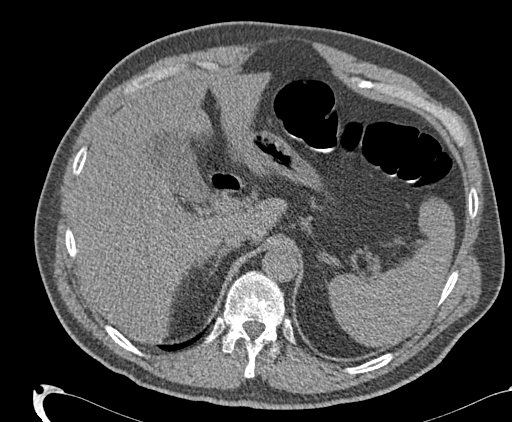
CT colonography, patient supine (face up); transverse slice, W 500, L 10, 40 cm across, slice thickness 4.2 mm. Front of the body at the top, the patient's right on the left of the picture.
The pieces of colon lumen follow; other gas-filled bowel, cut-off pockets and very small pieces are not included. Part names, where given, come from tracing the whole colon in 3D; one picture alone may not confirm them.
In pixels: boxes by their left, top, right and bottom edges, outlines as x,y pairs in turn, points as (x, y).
The slice lies about 20 cm above the iliac crests. The open lumen of the colon shows in 3 places.
Transverse colon near the splenic flexure, on the patient's left, at (l=275, t=83, r=336, b=147): 2.9 cm wide, gas-filled; some tagged residue lies along the wall. Splenic flexure, on the patient's left, at (l=346, t=128, r=360, b=147): 0.8 cm wide, gas-filled, no fluid. Descending colon running into the splenic flexure, on the patient's left, at (l=363, t=125, r=450, b=179): 3.1 cm wide, gas, with bright residue at its wall.
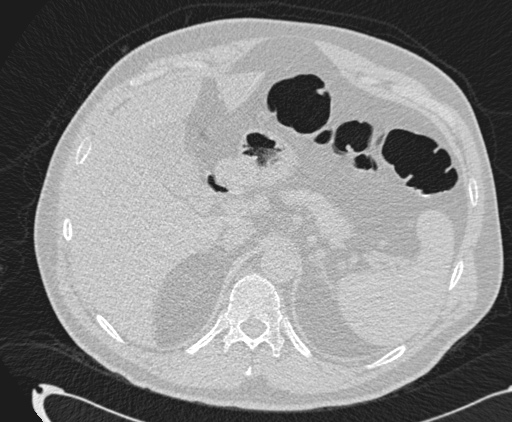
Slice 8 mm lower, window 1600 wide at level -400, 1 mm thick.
The open lumen of the colon shows in 3 places.
Transverse colon, on the patient's left, at (l=268, t=75, r=329, b=132): 3.4 cm wide, gas only. Splenic flexure running into the transverse colon, on the patient's left, at (l=315, t=131, r=330, b=143): 0.7 cm wide, gas only. Descending colon running into the splenic flexure, on the patient's left, at outline (398,129,432,140,436,144,432,150,434,154,440,149,447,153,450,164,443,172,454,169,456,180,452,186,426,193,422,188,407,184,414,175,409,173,402,177,395,165,382,153,387,136,392,130): 3.1 cm wide, gas-filled, no fluid.
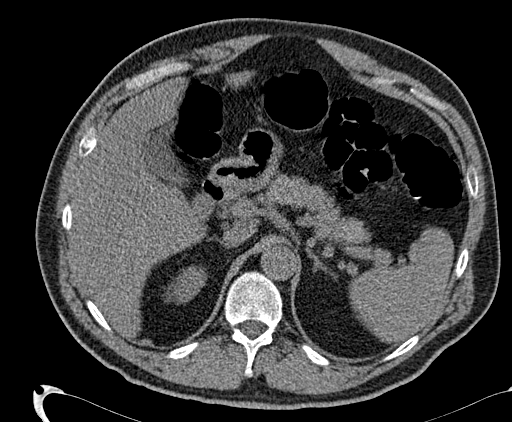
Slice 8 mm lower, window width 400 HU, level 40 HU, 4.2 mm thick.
3 separate pieces of colon lumen.
Transverse colon running into the right colic (hepatic) flexure, on the patient's right, at (l=178, t=85, r=219, b=155): 2.7 cm wide, gas-filled, no fluid. Transverse colon, on the patient's left, at (l=265, t=72, r=326, b=127): 3.9 cm wide, gas only. Descending colon near the splenic flexure, on the patient's left, at outline (412,135,442,150,446,156,445,161,455,165,457,173,451,175,447,182,450,184,457,180,460,194,451,204,449,201,423,200,428,194,425,191,412,194,412,188,404,180,407,172,399,165,397,154,404,140): 3.2 cm wide, filled with gas.